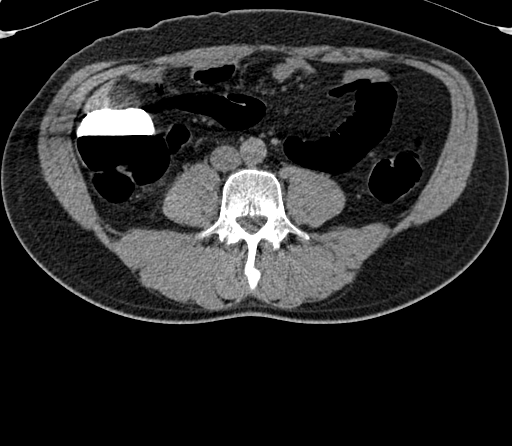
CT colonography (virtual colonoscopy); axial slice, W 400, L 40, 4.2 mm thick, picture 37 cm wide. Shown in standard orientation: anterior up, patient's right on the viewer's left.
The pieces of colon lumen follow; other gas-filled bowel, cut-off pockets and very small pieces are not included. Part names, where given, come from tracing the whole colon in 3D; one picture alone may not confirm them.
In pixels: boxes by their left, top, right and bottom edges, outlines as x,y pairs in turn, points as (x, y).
The fluid lies against the anterior wall of the bowel, so the patient is prone (lying on the front).
The slice lies about 1 cm above the top of the iliac crests. Colon lumen: 3 pieces.
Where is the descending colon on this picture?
On the patient's left, outline (403,155,410,156,418,166,417,178,414,176,412,184,409,183,406,190,392,199,385,200,377,196,370,187,371,178,376,167,382,161,387,161,387,165,395,170,398,167,396,163,400,156), 2.2 cm wide, filled with gas.
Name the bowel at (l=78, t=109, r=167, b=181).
Cecum, 3.9 cm wide, about 40% fluid, contrast-tagged, about 1470 HU, up to 22 mm deep, fluid at (l=78, t=109, r=151, b=138).
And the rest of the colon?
Cecum-ascending junction, on the patient's right, (l=96, t=175, r=130, b=199), 1.7 cm wide, filled with gas.
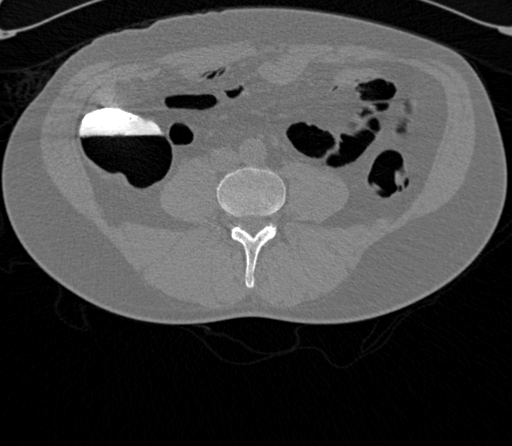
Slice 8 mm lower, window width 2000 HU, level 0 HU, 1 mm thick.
2 separate pieces of colon lumen.
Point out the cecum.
On the patient's right, (l=80, t=107, r=171, b=187), 4.4 cm wide, fluid fills about 35%, tagged bright, near 1490 HU, up to 23 mm deep, fluid at (l=80, t=107, r=160, b=138).
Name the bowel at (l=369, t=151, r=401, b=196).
Descending colon, 1.6 cm wide, filled with gas.
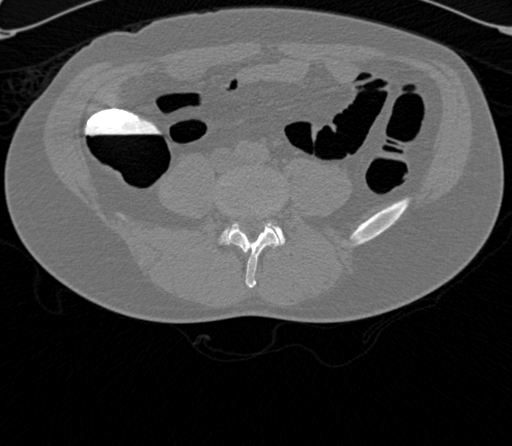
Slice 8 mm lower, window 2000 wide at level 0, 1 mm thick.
3 separate pieces of colon lumen.
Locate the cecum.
On the patient's right, (l=86, t=108, r=169, b=187), 4.1 cm wide, 35% of it is fluid, contrast-tagged, about 1590 HU, up to 21 mm deep, fluid at (l=86, t=108, r=159, b=136).
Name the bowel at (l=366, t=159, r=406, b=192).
Junction of the sigmoid and descending colon, 2.2 cm wide, no fluid.
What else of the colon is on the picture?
Junction of the sigmoid and descending colon, on the patient's left, (l=387, t=93, r=423, b=140), 2.2 cm wide, gas only.